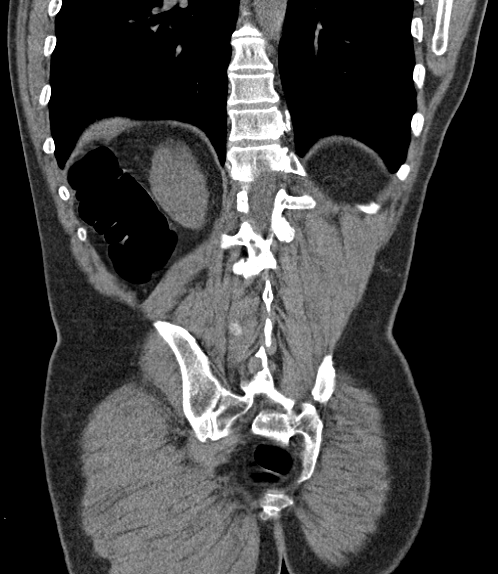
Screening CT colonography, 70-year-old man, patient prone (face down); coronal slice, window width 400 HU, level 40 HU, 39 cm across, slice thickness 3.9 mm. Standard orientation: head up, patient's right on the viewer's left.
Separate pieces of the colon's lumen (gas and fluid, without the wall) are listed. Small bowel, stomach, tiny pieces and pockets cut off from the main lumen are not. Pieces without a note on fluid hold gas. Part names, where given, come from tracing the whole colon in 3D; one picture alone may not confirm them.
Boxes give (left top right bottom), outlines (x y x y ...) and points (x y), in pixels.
The open lumen of the colon shows in 2 places.
1. Ascending colon near the hepatic flexure, on the patient's right: outline (100 148 106 149 116 163 103 171 120 170 113 178 116 182 125 175 132 178 174 237 165 261 147 268 142 279 123 274 111 255 112 247 124 248 131 236 126 232 113 241 106 238 119 221 115 219 101 232 95 227 96 218 90 223 80 213 80 189 70 176 92 151); 3.3 cm wide.
2. Rectum near the sigmoid colon: (256 450 285 471); 1.4 cm wide.